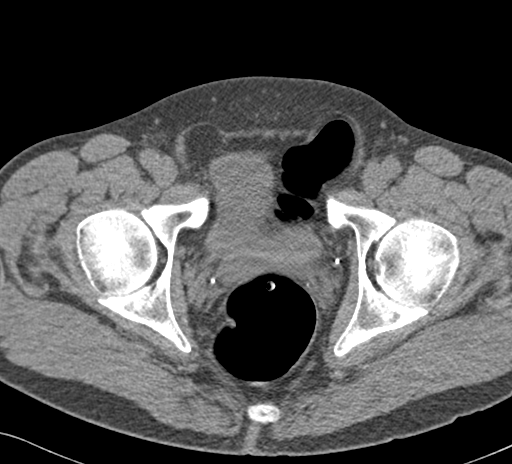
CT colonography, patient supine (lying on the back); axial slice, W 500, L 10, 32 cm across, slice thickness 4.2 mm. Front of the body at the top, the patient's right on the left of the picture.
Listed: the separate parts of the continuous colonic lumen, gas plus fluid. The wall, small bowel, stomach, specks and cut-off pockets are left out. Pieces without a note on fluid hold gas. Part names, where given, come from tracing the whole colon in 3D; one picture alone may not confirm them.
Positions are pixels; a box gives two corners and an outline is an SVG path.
The slice lies about 17 cm below the iliac crests. Colon lumen: 3 pieces.
1. Rectum, near the midline: x1=218 y1=278 x2=314 y2=378; 4.5 cm wide.
2. Loop of colon, near the midline: outline M283 196L304 201L309 207L308 212L304 216L299 212H296L293 215L289 213L280 203V199Z; 0.9 cm wide.
3. Loop of colon, on the patient's left: outline M334 122L346 124L351 135L350 151L345 162L315 184L308 193L292 190L286 181V175L290 174L284 166L285 157L291 150L309 147Z; 2.4 cm wide.